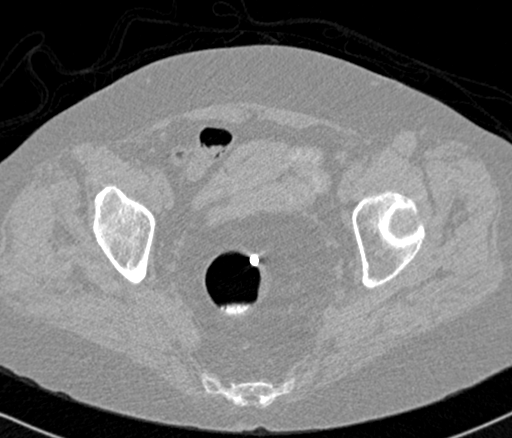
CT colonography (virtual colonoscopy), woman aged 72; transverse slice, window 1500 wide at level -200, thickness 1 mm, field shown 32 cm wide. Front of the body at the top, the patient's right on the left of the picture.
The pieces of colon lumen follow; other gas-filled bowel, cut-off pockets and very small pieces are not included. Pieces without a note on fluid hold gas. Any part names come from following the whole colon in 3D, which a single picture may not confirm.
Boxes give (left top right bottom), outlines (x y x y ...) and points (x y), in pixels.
The fluid lies against the back wall of the bowel, so the patient is supine (face up).
Level: about 11 cm below the top of the iliac crests. One piece of colon lumen.
Loop of colon, near the midline, at (206 253 259 313): 3.1 cm wide, fluid fills about 10%, tagged bright, near 420 HU, up to 8 mm deep, fluid at (220 301 250 313).